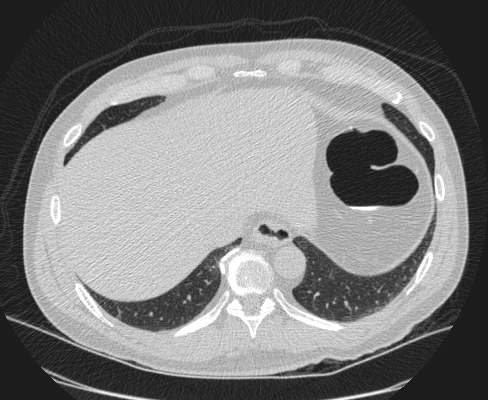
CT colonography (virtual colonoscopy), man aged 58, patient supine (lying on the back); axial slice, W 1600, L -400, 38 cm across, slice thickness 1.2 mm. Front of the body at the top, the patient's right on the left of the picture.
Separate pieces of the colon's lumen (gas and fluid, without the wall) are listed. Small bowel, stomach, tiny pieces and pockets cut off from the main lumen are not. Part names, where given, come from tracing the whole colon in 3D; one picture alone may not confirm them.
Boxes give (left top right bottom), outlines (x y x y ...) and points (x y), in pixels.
Level: about 22 cm above the top of the iliac crests. The open lumen of the colon shows in one place.
1. Splenic flexure running into the transverse colon, on the patient's left: (326 130 417 209); 3.5 cm wide; under 5% fluid, tagged (620 HU), up to 4 mm deep, fluid at (354 205 380 209).